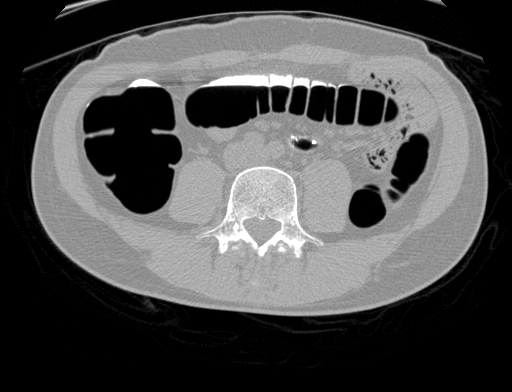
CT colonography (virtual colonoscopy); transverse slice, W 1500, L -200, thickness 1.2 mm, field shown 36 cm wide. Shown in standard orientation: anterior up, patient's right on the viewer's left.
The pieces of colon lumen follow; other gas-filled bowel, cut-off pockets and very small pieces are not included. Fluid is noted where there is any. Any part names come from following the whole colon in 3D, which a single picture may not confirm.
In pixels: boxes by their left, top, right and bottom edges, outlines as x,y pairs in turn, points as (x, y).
Position: prone, as the fluid layers on the anterior side.
Level: at the iliac crests. 7 separate pieces of colon lumen.
Cecum near the ascending colon, on the patient's right, at (l=84, t=79, r=181, b=213): 3.9 cm wide, a little fluid, contrast-tagged, about 1180 HU, up to 6 mm deep, fluid at (l=129, t=79, r=160, b=87). Transverse colon, across the midline, at (l=186, t=74, r=334, b=127): 3.4 cm wide, fluid fills about 25%, contrast-tagged, about 1000 HU, up to 11 mm deep, fluid at (l=203, t=74, r=331, b=89). Transverse colon, on the patient's left, at (l=336, t=86, r=356, b=124): 1.3 cm wide. Descending colon near the sigmoid colon, on the patient's left, at (l=349, t=186, r=384, b=226): 2.3 cm wide. Transverse colon, on the patient's left, at (l=358, t=90, r=383, b=124): 1.6 cm wide. Transverse colon, on the patient's left, at (l=385, t=99, r=396, b=120): 0.7 cm wide. Descending colon, on the patient's left, at outline (417,134,423,136,427,141,425,162,416,179,404,191,401,191,391,182,399,179,392,172,392,169,401,146,408,142,413,135): 2.0 cm wide.